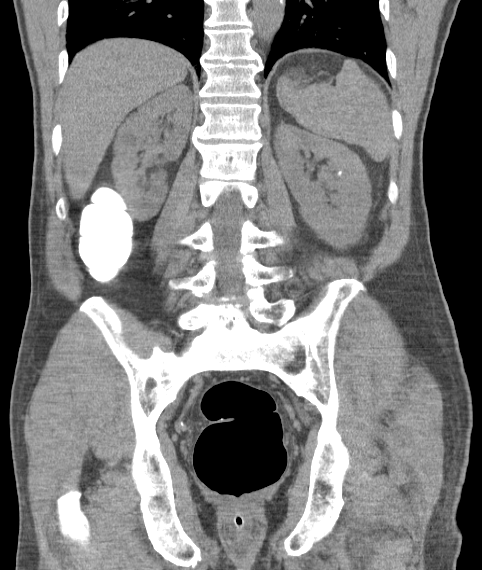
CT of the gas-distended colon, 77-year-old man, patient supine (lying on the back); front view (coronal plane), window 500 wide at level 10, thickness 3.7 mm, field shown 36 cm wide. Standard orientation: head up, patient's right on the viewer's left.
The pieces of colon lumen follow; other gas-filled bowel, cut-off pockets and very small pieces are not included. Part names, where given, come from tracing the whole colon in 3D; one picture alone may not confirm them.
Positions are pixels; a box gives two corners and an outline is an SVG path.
Colon lumen: 2 pieces.
| Part | Side | Place | Width | Content |
| --- | --- | --- | --- | --- |
| ascending colon | on the patient's right | x1=79 y1=187 x2=131 y2=279 | 3.8 cm | filled with fluid, tagged (1160 HU) |
| rectum near the sigmoid colon | near the midline | x1=194 y1=383 x2=285 y2=495 | 5.2 cm | filled with gas |